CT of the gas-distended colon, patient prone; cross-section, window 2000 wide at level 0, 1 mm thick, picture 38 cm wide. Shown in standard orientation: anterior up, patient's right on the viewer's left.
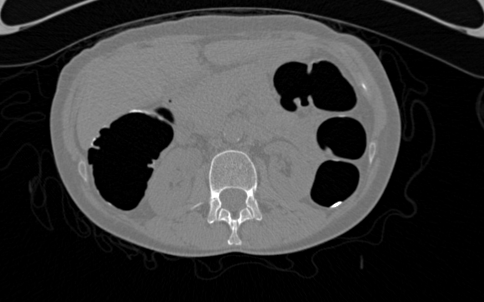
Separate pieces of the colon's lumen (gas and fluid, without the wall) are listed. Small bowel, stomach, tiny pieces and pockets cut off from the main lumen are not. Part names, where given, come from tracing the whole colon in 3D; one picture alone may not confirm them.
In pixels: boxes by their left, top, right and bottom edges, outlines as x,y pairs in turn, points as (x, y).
Level: about 9 cm above the iliac crests. 5 separate pieces of colon lumen.
| Part | Side | Place | Width | Content |
| --- | --- | --- | --- | --- |
| hepatic flexure | on the patient's right | outline (131,113,164,122,171,127,172,137,157,157,146,164,152,170,137,204,122,209,100,193,88,154,89,149,100,148,94,142,102,129,109,129,114,121) | 4.2 cm | gas-filled; some tagged residue lies along the wall |
| transverse colon near the hepatic flexure | on the patient's right | (l=157, t=108, r=172, b=121) | 0.5 cm | gas-filled, no fluid |
| transverse colon | on the patient's left | (l=274, t=61, r=355, b=110) | 2.9 cm | gas only |
| descending colon near the splenic flexure | on the patient's left | (l=311, t=161, r=358, b=206) | 3.1 cm | gas-filled; some tagged residue lies along the wall |
| transverse colon near the splenic flexure | on the patient's left | (l=317, t=117, r=365, b=158) | 3.0 cm | no fluid |
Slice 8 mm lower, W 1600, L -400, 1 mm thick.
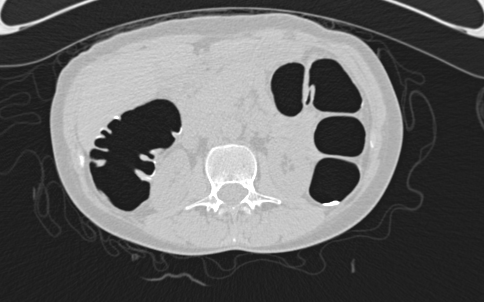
5 separate pieces of colon lumen.
| Part | Side | Place | Width | Content |
| --- | --- | --- | --- | --- |
| transverse colon running into the hepatic flexure | on the patient's right | outline (154,100,170,102,178,112,180,125,178,131,170,131,174,139,167,147,148,151,152,158,138,154,140,160,151,162,154,167,149,174,133,169,141,181,148,183,148,195,134,208,125,210,97,187,90,163,102,167,107,160,90,153,93,149,109,151,95,141,106,137,102,131,112,133,108,125,113,120,120,121,125,112) | 3.5 cm | gas, with bright residue at its wall |
| transverse colon | on the patient's left | (l=271, t=63, r=303, b=115) | 2.3 cm | filled with gas |
| transverse colon | on the patient's left | (l=309, t=59, r=361, b=112) | 3.0 cm | gas only |
| descending colon | on the patient's left | (l=310, t=158, r=359, b=202) | 3.2 cm | gas, with bright residue at its wall |
| transverse colon near the splenic flexure | on the patient's left | (l=314, t=117, r=364, b=155) | 3.0 cm | gas-filled, no fluid |
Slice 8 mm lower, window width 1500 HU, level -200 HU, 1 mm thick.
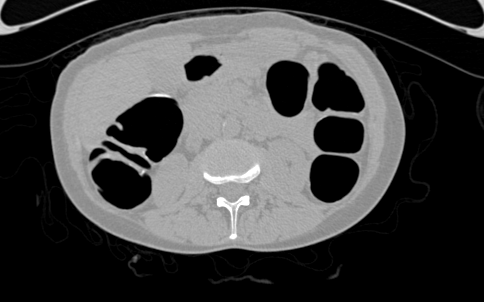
8 separate pieces of colon lumen.
| Part | Side | Place | Width | Content |
| --- | --- | --- | --- | --- |
| ascending colon near the hepatic flexure | on the patient's right | (l=90, t=149, r=104, b=159) | 0.5 cm | no fluid |
| ascending colon near the hepatic flexure | on the patient's right | (l=92, t=159, r=150, b=208) | 3.1 cm | filled with gas |
| hepatic flexure | on the patient's right | outline (104,142,110,142,129,154,139,156,147,162,149,167,142,166,128,158,118,150,109,148,103,143) | 0.6 cm | no fluid |
| transverse colon running into the hepatic flexure | on the patient's right | outline (154,94,167,94,169,99,175,101,182,118,174,146,157,161,146,154,148,149,145,146,124,143,107,133,111,126,122,131,123,125,117,118,143,100,153,98) | 4.0 cm | gas only |
| transverse colon | on the patient's left | (l=267, t=61, r=307, b=116) | 3.1 cm | gas-filled, no fluid |
| descending colon | on the patient's left | (l=310, t=155, r=358, b=201) | 3.4 cm | gas-filled, no fluid |
| transverse colon | on the patient's left | (l=312, t=63, r=363, b=111) | 2.8 cm | gas only |
| transverse colon near the splenic flexure | on the patient's left | (l=314, t=117, r=363, b=152) | 2.7 cm | filled with gas |